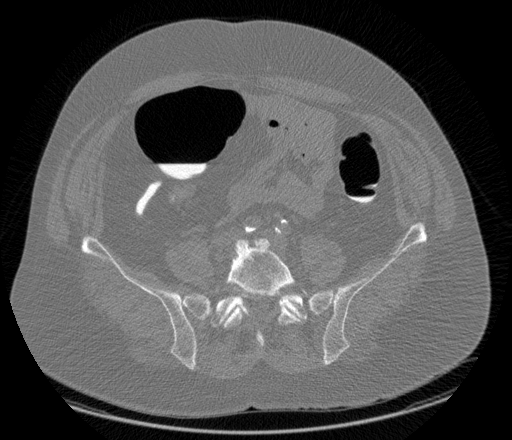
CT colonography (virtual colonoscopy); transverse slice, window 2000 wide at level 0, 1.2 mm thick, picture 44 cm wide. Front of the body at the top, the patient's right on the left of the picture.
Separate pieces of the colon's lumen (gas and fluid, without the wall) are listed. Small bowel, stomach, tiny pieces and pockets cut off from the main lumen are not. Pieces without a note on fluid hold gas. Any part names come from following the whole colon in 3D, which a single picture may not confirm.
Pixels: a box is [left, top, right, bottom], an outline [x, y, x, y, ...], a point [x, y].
Position: supine (face up), as the fluid layers on the back side.
Height: about 4 cm below the iliac crests. Colon lumen: 2 pieces.
1. Loop of colon, on the patient's right: [135, 86, 244, 179]; 6.8 cm wide; fluid fills about 10%, tagged (920 HU), up to 16 mm deep, fluid at [157, 161, 206, 179].
2. Loop of colon, on the patient's left: [340, 133, 378, 195]; 3.0 cm wide; gas-filled; some tagged residue lies along the wall.